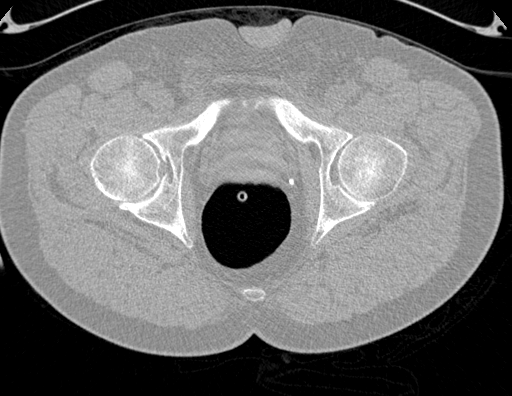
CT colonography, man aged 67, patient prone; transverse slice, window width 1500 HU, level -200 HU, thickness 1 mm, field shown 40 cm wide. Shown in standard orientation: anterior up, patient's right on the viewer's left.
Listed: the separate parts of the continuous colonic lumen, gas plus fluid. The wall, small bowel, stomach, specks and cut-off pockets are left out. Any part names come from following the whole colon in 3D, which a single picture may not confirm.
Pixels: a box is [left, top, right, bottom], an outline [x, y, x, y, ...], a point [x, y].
Level: about 15 cm below the iliac crests. The open lumen of the colon shows in one place.
1. Rectum, near the midline: [202, 184, 290, 267]; 6.2 cm wide; gas only.